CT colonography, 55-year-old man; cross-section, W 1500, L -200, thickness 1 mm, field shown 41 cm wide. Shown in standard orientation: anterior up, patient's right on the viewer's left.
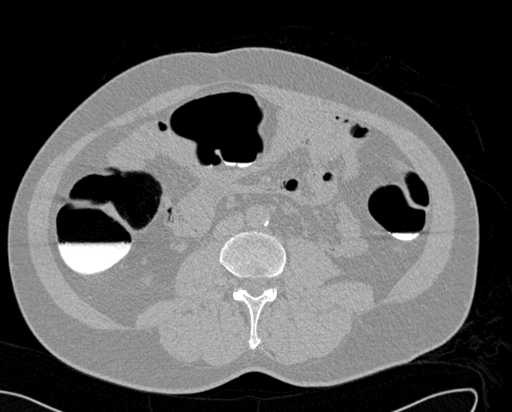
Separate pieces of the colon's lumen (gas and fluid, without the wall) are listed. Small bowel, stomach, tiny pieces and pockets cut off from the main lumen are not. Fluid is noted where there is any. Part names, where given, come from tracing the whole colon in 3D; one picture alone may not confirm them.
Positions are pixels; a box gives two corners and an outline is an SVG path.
Patient supine: fluid settles along the back wall.
Height: about 2 cm above the iliac crests. Colon lumen: 5 pieces.
| Part | Side | Place | Width | Content |
| --- | --- | --- | --- | --- |
| colonic loop | on the patient's right | x1=57 y1=205 x2=130 y2=274 | 5.0 cm | fluid fills about 45%, tagged bright, near 660 HU, up to 27 mm deep, fluid at x1=59 y1=241 x2=130 y2=274 |
| colonic loop | on the patient's right | outline M114 170L120 172L122 177L128 172L144 173L159 186L156 210L138 228L120 214L110 199L98 202L90 198L70 196L74 185L84 177L111 176L115 174Z | 3.6 cm | gas |
| colonic loop | on the patient's right | x1=171 y1=92 x2=262 y2=167 | 4.5 cm | a little fluid, tagged (600 HU), up to 6 mm deep, fluid at x1=225 y1=160 x2=253 y2=167 |
| colonic loop | on the patient's left | outline M391 185L401 191L409 207L424 212L422 227L417 231L418 234L411 239H401L392 235L391 231L376 220L369 210L371 195L378 189Z | 2.9 cm | about 10% fluid, contrast-tagged, about 860 HU, up to 7 mm deep, fluid at x1=391 y1=231 x2=418 y2=239 |
| colonic loop | on the patient's left | outline M410 173L415 174L424 184L428 199L426 205L420 204L412 198L408 184L406 182V178Z | 1.3 cm | gas |